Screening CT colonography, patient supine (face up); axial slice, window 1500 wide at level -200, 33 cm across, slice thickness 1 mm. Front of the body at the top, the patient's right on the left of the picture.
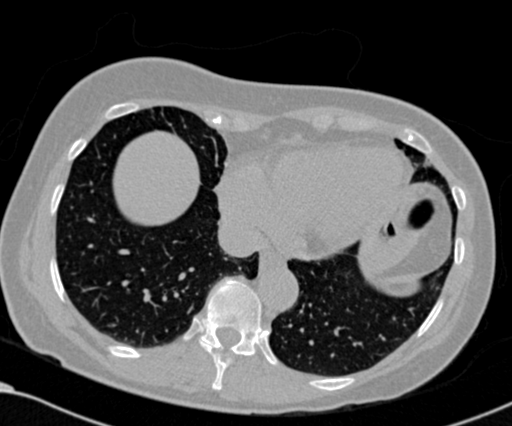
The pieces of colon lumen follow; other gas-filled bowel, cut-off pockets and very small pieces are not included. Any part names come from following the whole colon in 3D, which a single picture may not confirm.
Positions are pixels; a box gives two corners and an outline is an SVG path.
The slice lies about 19 cm above the top of the iliac crests. The open lumen of the colon shows in one place.
1. Splenic flexure, on the patient's left: x1=410 y1=201 x2=432 y2=226; 1.1 cm wide; no fluid.